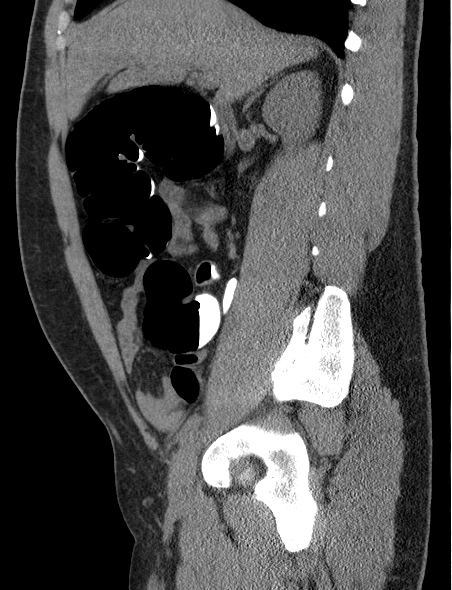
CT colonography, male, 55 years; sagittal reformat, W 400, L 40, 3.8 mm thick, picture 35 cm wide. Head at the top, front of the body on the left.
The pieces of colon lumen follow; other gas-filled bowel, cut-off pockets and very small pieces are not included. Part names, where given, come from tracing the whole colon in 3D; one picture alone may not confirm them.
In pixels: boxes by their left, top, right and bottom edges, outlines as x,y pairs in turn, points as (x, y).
The fluid lies against the back wall of the bowel, so the patient is supine (face up).
The plane lies 5 cm right of the midline. The open lumen of the colon shows in 3 places.
1. Transverse colon running into the right colic (hepatic) flexure: outline (153,87,160,96,173,89,181,100,190,94,211,105,217,127,207,127,221,144,208,168,183,179,165,169,176,160,174,154,162,164,153,162,147,154,154,147,144,148,133,131,127,138,136,158,117,153,118,162,138,168,131,175,141,172,152,182,146,198,155,196,166,208,170,233,158,252,138,234,136,223,123,221,127,214,89,214,85,201,94,193,80,194,75,175,82,171,68,163,70,136,96,107); 4.3 cm wide; a little fluid, tagged bright, near 490 HU, up to 8 mm deep, fluid at (l=208, t=106, r=217, b=127) and (l=149, t=182, r=153, b=194).
2. Transverse colon: (l=84, t=224, r=147, b=275); 3.4 cm wide; no fluid.
3. Cecum: (l=145, t=261, r=219, b=351); 3.3 cm wide; 20% of it is fluid, contrast-tagged, about 810 HU, up to 18 mm deep, fluid at (l=197, t=301, r=219, b=346).